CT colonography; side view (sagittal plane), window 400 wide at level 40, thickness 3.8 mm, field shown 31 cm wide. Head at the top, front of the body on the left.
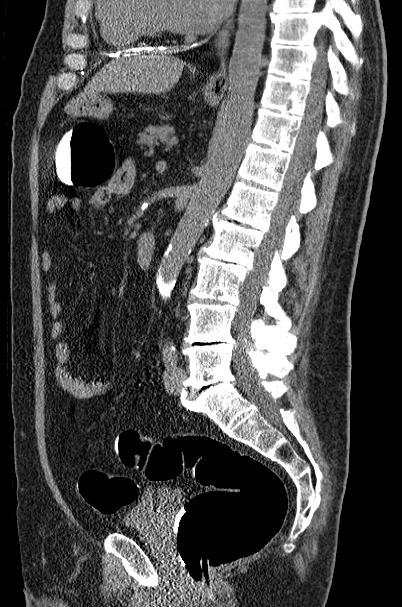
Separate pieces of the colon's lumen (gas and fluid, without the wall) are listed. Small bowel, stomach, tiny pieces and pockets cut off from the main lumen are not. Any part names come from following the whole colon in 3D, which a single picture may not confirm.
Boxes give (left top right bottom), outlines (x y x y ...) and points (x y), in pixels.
Position: prone, as the fluid layers on the front side.
The plane lies in the midline. Colon lumen: 5 pieces.
| Part | Place | Width | Content |
| --- | --- | --- | --- |
| transverse colon | (55 129 113 184) | 3.6 cm | 30% of it is fluid, tagged (1000 HU), up to 15 mm deep, fluid at (55 129 73 184) |
| sigmoid colon | (80 472 137 512) | 2.4 cm | no fluid |
| sigmoid colon | outline (131 431 132 431 136 434 136 439 139 442 141 442 145 444 147 446 148 444 149 445 148 449 146 452 145 457 143 460 142 465 141 466 140 463 142 461 142 459 144 457 144 455 146 453 146 452 144 450 139 450 137 452 134 453 132 455 132 457 130 461 131 464 127 464 122 460 122 458 120 455 120 453 119 452 117 452 115 449 115 443 116 442 116 439 118 437 121 436 122 434 126 433 127 432 130 432) | 1.7 cm | fluid fills about 5%, contrast-tagged, about 940 HU, up to 3 mm deep, fluid at (115 439 118 451) |
| sigmoid colon near the rectum | (146 439 181 479) | 2.3 cm | no fluid |
| rectum near the sigmoid colon | outline (186 438 209 439 225 445 238 458 249 458 264 466 282 485 286 502 278 529 247 555 214 564 206 542 202 542 198 578 178 557 176 517 182 507 199 495 237 494 242 489 201 482 196 471 205 454 201 452 192 464 186 464) | 4.9 cm | a little fluid, contrast-tagged, about 770 HU, fluid at (174 508 187 532) and (178 555 186 564) |